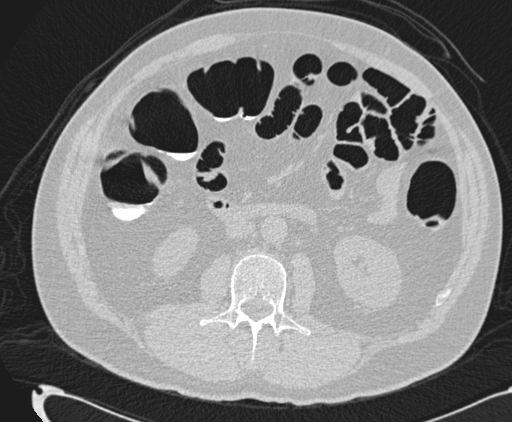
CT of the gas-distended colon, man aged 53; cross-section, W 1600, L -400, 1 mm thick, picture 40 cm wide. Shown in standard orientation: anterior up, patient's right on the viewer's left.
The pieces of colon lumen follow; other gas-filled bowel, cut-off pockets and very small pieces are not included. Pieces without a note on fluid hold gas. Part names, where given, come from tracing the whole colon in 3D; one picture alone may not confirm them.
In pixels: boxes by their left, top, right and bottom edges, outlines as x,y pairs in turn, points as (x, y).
Patient supine (lying on the back): fluid settles along the posterior wall.
The slice lies about 8 cm above the iliac crests. Colon lumen: 4 pieces.
Ascending colon, on the patient's right, at outline (130,155,156,158,164,166,165,178,162,181,140,157,143,176,157,193,138,218,121,220,114,215,111,207,113,199,104,192,101,173): 3.2 cm wide, fluid fills about 20%, tagged (720 HU), up to 17 mm deep, fluid at (l=111, t=199, r=150, b=220). Transverse colon, on the patient's right, at (l=130, t=90, r=197, b=159): 4.0 cm wide, about 5% fluid, contrast-tagged, about 990 HU, up to 7 mm deep, fluid at (l=168, t=151, r=193, b=159). Transverse colon, near the midline, at (l=187, t=58, r=273, b=116): 3.7 cm wide, gas-filled; some tagged residue lies along the wall. Descending colon, on the patient's left, at (l=407, t=161, r=455, b=218): 3.6 cm wide.